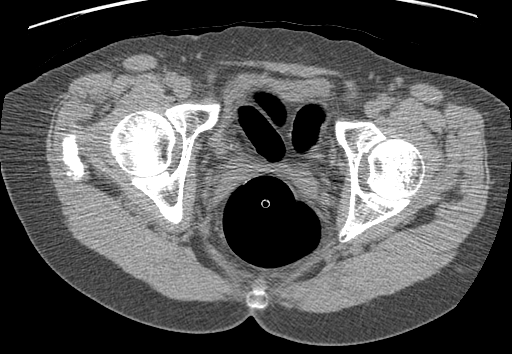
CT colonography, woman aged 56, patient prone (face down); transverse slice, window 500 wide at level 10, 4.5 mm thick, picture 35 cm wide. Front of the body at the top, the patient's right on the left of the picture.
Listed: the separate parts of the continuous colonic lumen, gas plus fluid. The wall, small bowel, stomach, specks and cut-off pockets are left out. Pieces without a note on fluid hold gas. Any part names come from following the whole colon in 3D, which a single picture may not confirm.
Positions are pixels; a box gives two corners and an outline is an SVG path.
Height: about 14 cm below the top of the iliac crests. The open lumen of the colon shows in 2 places.
1. Rectum, near the midline: x1=224 y1=177 x2=318 y2=266; 5.2 cm wide.
2. Sigmoid colon, on the patient's left: x1=293 y1=107 x2=321 y2=149; 1.6 cm wide.